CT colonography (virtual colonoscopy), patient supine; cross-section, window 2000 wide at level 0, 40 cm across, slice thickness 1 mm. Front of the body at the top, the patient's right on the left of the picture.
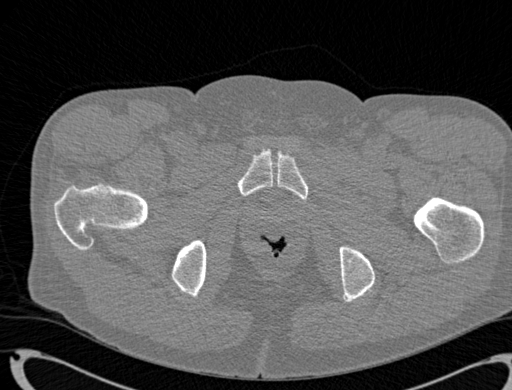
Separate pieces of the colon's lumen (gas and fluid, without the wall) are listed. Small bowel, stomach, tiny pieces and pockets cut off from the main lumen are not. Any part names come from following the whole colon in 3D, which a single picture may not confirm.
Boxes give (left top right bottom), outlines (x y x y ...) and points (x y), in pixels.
Level: about 21 cm below the iliac crests. Colon lumen: one piece.
Rectum, near the midline, at (270 237 284 250): 0.5 cm wide, gas-filled, no fluid.